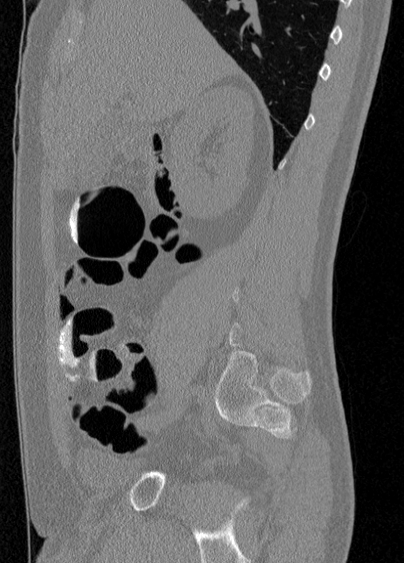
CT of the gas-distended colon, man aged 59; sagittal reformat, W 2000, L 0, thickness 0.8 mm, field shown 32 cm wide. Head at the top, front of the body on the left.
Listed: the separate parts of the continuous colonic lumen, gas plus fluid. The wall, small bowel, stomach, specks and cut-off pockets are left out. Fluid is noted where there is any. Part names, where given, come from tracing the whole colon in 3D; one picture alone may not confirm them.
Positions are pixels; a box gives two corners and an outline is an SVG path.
The fluid lies against the anterior wall of the bowel, so the patient is prone (lying on the front).
The plane lies 6 cm right of the midline. The open lumen of the colon shows in 2 places.
1. Transverse colon: x1=69 y1=187 x2=144 y2=256; 4.7 cm wide; about 10% fluid, tagged (750 HU), up to 10 mm deep, fluid at x1=69 y1=200 x2=81 y2=244.
2. Sigmoid colon: outline M104 406H109L120 412L124 416L122 429L125 430L130 424L132 425L137 437L144 440L143 443L132 450L116 451L111 442L104 444L80 427L81 418L92 407L100 412Z; 2.5 cm wide.